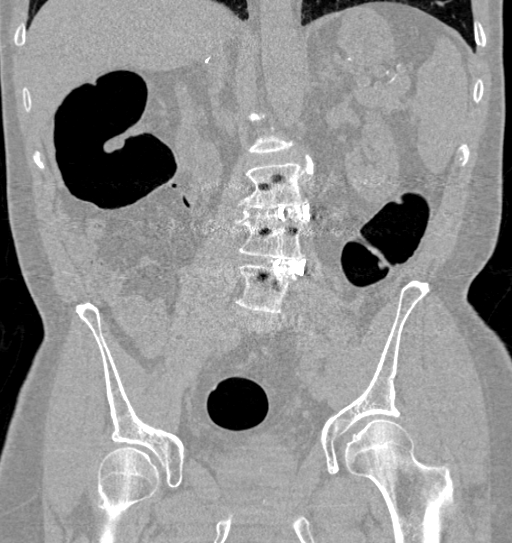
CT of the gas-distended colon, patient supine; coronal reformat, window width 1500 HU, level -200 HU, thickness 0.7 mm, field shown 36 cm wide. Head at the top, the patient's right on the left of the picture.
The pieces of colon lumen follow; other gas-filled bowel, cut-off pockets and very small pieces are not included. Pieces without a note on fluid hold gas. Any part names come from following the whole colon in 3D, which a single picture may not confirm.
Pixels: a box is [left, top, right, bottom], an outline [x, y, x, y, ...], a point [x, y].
4 separate pieces of colon lumen.
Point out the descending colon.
On the patient's left, outline [348, 242, 359, 243, 375, 256, 378, 259, 376, 263, 378, 268, 380, 270, 387, 268, 386, 274, 377, 281, 365, 285, 356, 285, 351, 282, 345, 273, 341, 259, 344, 247], 2.4 cm wide; on the patient's left, outline [405, 194, 420, 196, 426, 203, 428, 214, 424, 230, 412, 254, 403, 262, 392, 264, 361, 230, 388, 203, 402, 204], 3.6 cm wide.
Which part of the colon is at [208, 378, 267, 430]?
Upper rectum or lowest sigmoid colon, 3.7 cm wide.
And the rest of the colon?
Cecum near the ascending colon, on the patient's right, [54, 71, 175, 208], 4.2 cm wide.